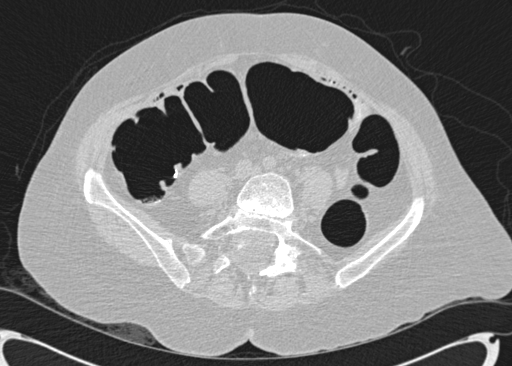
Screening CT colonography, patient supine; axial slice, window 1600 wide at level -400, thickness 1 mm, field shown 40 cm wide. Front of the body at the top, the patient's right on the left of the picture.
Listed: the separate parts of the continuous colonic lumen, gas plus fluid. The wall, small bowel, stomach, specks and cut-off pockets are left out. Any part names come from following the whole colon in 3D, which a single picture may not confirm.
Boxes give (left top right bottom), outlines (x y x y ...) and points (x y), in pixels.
Height: about 2 cm below the iliac crests. The open lumen of the colon shows in 6 places.
| Part | Side | Place | Width | Content |
| --- | --- | --- | --- | --- |
| loop of colon | on the patient's right | outline (171 96 180 100 205 148 192 152 186 165 179 161 172 166 173 181 158 181 163 191 159 197 153 194 136 198 114 162 114 134 128 119 137 124 137 113 143 109 155 107 166 116 165 99) | 4.7 cm | gas-filled; some tagged residue lies along the wall |
| loop of colon | on the patient's right | outline (215 71 227 72 237 81 249 118 243 134 224 150 217 148 215 141 206 139 199 121 184 98 186 88 194 82 201 83 213 93 207 78) | 3.8 cm | gas only |
| loop of colon | near the midline | (246 62 353 152) | 5.6 cm | gas only |
| loop of colon | on the patient's left | (321 200 365 246) | 3.2 cm | gas only |
| loop of colon | on the patient's left | (352 185 367 197) | 0.9 cm | gas only |
| loop of colon | on the patient's left | (353 115 398 186) | 2.4 cm | gas-filled, no fluid |